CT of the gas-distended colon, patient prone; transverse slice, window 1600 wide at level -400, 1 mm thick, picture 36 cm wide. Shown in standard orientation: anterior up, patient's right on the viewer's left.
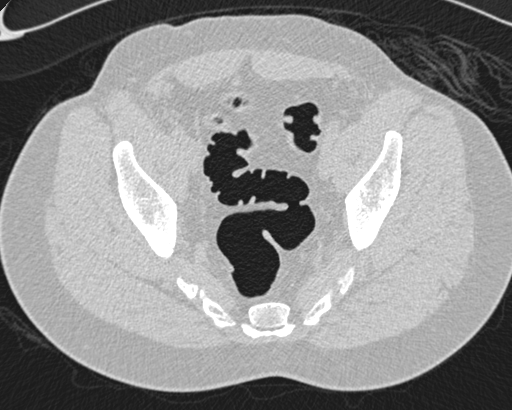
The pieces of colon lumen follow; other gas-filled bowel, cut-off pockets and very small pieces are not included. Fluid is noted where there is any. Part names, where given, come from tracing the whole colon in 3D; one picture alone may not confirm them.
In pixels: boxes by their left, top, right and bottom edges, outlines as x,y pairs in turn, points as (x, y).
The slice lies about 10 cm below the top of the iliac crests. Colon lumen: 2 pieces.
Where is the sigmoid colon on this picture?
Sigmoid colon near the rectum, near the midline, outline (241,131,249,145,237,147,235,154,247,164,231,176,261,170,264,179,269,170,299,178,308,192,298,204,306,205,314,220,310,232,288,249,261,230,278,267,268,289,253,296,238,289,235,268,218,245,219,227,233,214,281,212,289,205,256,201,253,194,245,203,240,198,227,204,219,200,220,190,212,191,213,181,204,172,208,146,216,144,212,137), 3.1 cm wide; on the patient's left, outline (306,103,310,103,316,108,317,112,312,116,311,120,319,130,317,134,311,133,309,135,308,139,315,142,314,148,310,151,306,151,298,146,295,142,294,133,285,127,285,123,291,124,294,121,294,117,290,114,286,114,285,111,291,107,298,107), 1.5 cm wide.